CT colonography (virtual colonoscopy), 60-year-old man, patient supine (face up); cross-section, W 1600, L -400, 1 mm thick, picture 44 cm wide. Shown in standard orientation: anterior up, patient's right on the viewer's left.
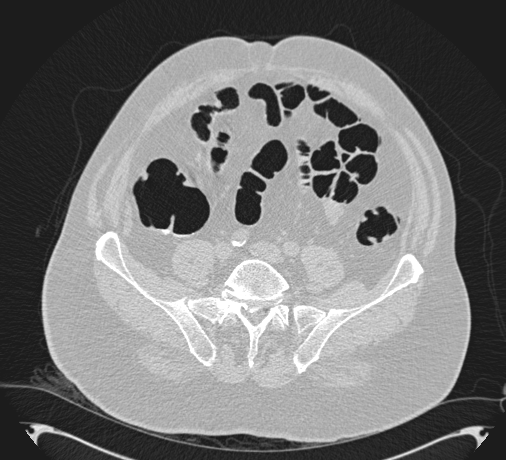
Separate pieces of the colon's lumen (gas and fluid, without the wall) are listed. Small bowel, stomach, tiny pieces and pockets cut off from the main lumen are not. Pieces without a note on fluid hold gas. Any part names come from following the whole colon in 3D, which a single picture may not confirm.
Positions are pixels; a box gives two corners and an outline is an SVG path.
Level: about 4 cm below the top of the iliac crests. 4 separate pieces of colon lumen.
Upper cecum or lowest ascending colon, on the patient's right, at x1=134 y1=159 x2=208 y2=233: 3.7 cm wide, gas-filled; some tagged residue lies along the wall. Sigmoid colon, near the midline, at x1=235 y1=172 x2=265 y2=224: 2.1 cm wide. Sigmoid colon, near the midline, at outline M273 140L279 141L283 146L286 153V160L282 167L278 170H274L272 172V177L268 178L253 168L252 163L262 148Z: 2.3 cm wide. Junction of the sigmoid and descending colon, on the patient's left, at outline M379 207H382L388 214L391 215L396 228L391 233L387 232L383 235L380 241H378L375 236L367 235L366 239L371 244H364L360 242L357 237L358 229L361 223L368 219L365 213L369 210L377 216L379 214L377 209Z: 1.9 cm wide.